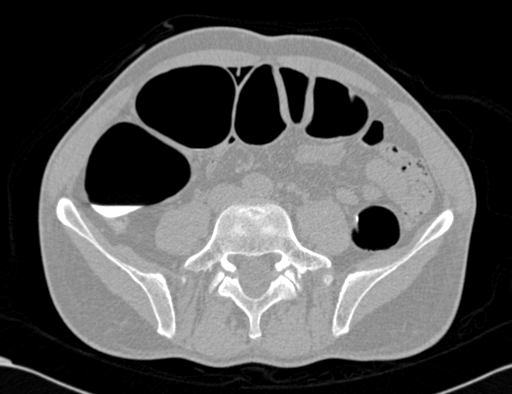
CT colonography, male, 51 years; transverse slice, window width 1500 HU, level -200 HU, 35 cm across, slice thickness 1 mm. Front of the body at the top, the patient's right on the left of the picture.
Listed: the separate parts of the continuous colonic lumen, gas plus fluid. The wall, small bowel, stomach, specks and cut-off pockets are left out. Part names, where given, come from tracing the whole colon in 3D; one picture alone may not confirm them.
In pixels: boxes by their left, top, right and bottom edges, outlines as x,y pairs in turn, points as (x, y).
The fluid lies against the back wall of the bowel, so the patient is supine (face up).
Height: about 3 cm below the iliac crests. The open lumen of the colon shows in 6 places.
1. Cecum, on the patient's right: (l=85, t=123, r=189, b=217); 5.4 cm wide; fluid fills about 5%, contrast-tagged, about 980 HU, up to 11 mm deep, fluid at (l=92, t=202, r=142, b=217).
2. Ascending colon, on the patient's right: (l=136, t=66, r=234, b=147); 5.2 cm wide; filled with gas.
3. Sigmoid colon, near the midline: (l=235, t=65, r=285, b=143); 3.1 cm wide; gas only.
4. Sigmoid colon, on the patient's left: outline (280,68,291,69,301,73,307,78,301,117,299,121,296,122,292,119,290,113,287,91); 1.5 cm wide; gas only.
5. Sigmoid colon, on the patient's left: (l=306, t=78, r=366, b=137); 2.8 cm wide; gas-filled, no fluid.
6. Sigmoid-descending junction, on the patient's left: (l=352, t=206, r=398, b=249); 2.7 cm wide; gas only.